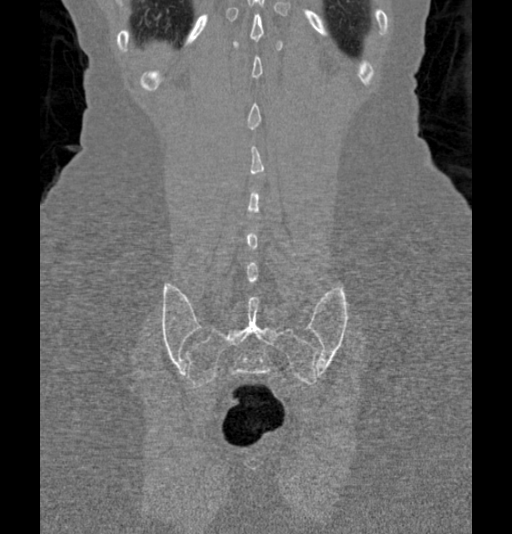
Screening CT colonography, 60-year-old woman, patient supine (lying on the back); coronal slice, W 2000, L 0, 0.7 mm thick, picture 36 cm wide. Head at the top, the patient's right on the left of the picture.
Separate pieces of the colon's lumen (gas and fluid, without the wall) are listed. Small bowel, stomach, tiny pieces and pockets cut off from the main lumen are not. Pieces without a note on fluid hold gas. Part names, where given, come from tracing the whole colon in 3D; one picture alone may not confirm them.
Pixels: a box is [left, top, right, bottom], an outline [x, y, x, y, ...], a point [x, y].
The open lumen of the colon shows in one place.
1. Rectum near the sigmoid colon, near the midline: [223, 384, 284, 444]; 2.9 cm wide; almost all gas.